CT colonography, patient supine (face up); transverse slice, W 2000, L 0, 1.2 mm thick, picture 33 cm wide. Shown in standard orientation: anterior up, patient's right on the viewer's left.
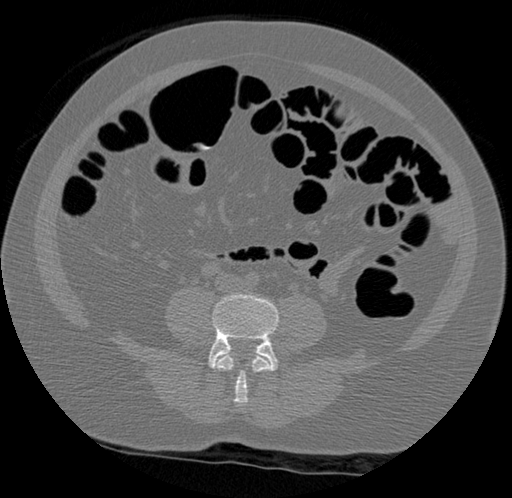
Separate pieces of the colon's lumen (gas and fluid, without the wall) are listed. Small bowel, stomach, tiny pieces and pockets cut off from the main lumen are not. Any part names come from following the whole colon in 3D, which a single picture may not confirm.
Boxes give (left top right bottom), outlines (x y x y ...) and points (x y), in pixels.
Height: about 2 cm above the top of the iliac crests. 6 separate pieces of colon lumen.
1. Colonic loop, on the patient's right: (63 177 94 214); 2.0 cm wide; gas only.
2. Colonic loop, on the patient's right: (79 160 101 178); 0.8 cm wide; no fluid.
3. Colonic loop, on the patient's right: outline (124 111 134 112 142 119 147 130 147 139 120 150 109 149 103 145 98 134 100 129 107 124 114 124 125 132 126 128 120 121 120 115); 1.5 cm wide; gas-filled, no fluid.
4. Colonic loop, on the patient's right: (150 66 237 151); 4.3 cm wide; no fluid.
5. Colonic loop, on the patient's left: (356 268 412 316); 2.2 cm wide; gas-filled, no fluid.
6. Colonic loop, on the patient's left: (402 215 428 245); 1.3 cm wide; gas only.
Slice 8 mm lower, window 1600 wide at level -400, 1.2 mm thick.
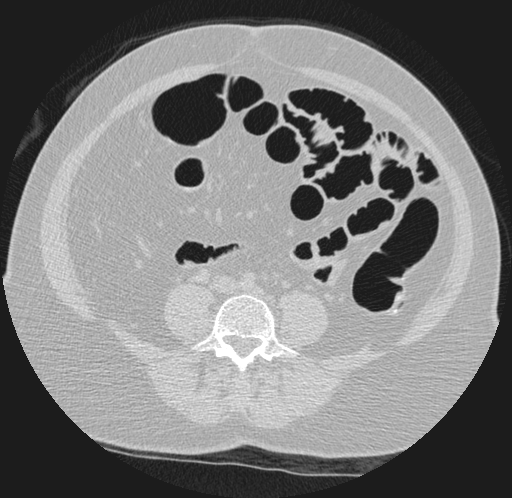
2 separate pieces of colon lumen.
1. Colonic loop, on the patient's right: (153 74 225 144); 3.8 cm wide; gas only.
2. Colonic loop, on the patient's left: outline (421 198 428 200 437 212 437 227 431 244 418 260 404 268 400 276 386 277 400 286 389 307 371 310 359 304 353 295 356 273 373 253 386 253 381 246 398 226 408 206); 2.5 cm wide; filled with gas.
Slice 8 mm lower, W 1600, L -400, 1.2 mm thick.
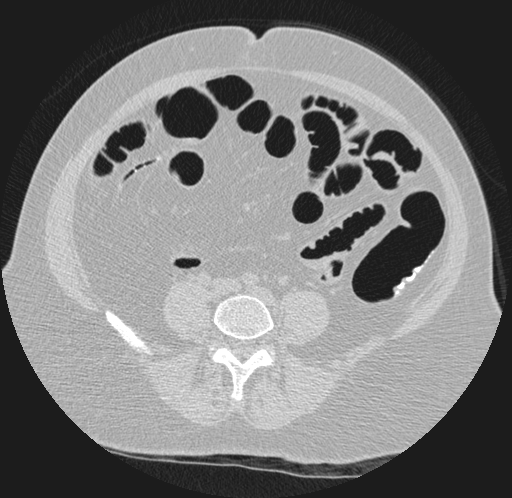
Colon lumen: 2 pieces.
1. Colonic loop, on the patient's right: (157 88 216 138); 3.0 cm wide; no fluid.
2. Colonic loop, on the patient's left: outline (419 192 432 194 442 213 443 230 437 244 411 269 411 274 403 276 391 288 391 296 373 301 360 297 353 288 355 271 392 230 399 226 412 227 402 216 401 207 408 196); 2.7 cm wide; gas-filled; some tagged residue lies along the wall.